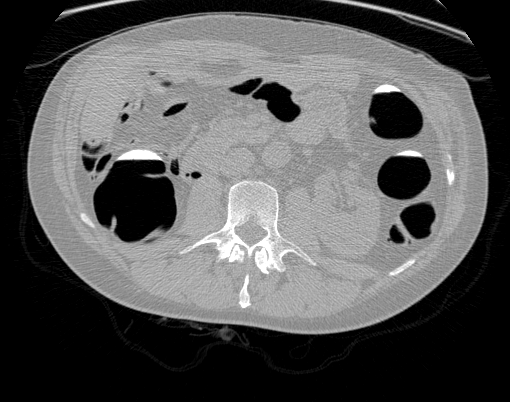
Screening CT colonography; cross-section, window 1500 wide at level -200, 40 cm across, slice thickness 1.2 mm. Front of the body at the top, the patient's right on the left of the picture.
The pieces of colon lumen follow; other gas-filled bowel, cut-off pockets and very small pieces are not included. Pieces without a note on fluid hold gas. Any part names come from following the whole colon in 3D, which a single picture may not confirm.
Positions are pixels; a box gives two corners and an outline is an SVG path.
Position: prone (lying on the front), as the fluid layers on the anterior side.
The slice lies about 6 cm above the iliac crests. 5 separate pieces of colon lumen.
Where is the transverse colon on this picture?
On the patient's left, x1=369 y1=85 x2=421 y2=138, 3.2 cm wide, about 10% fluid, tagged bright, near 1170 HU, up to 8 mm deep, fluid at x1=375 y1=85 x2=399 y2=94; on the patient's left, x1=378 y1=151 x2=429 y2=198, 3.5 cm wide, 10% of it is fluid, contrast-tagged, about 720 HU, up to 5 mm deep, fluid at x1=395 y1=151 x2=421 y2=157.
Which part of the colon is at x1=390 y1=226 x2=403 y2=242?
Descending colon, 0.7 cm wide.
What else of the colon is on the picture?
Ascending colon, on the patient's right, x1=94 y1=150 x2=175 y2=241, 4.3 cm wide, about 5% fluid, tagged (1020 HU), up to 9 mm deep, fluid at x1=118 y1=150 x2=160 y2=161.
Descending colon, on the patient's left, x1=401 y1=203 x2=434 y2=237, 2.1 cm wide.